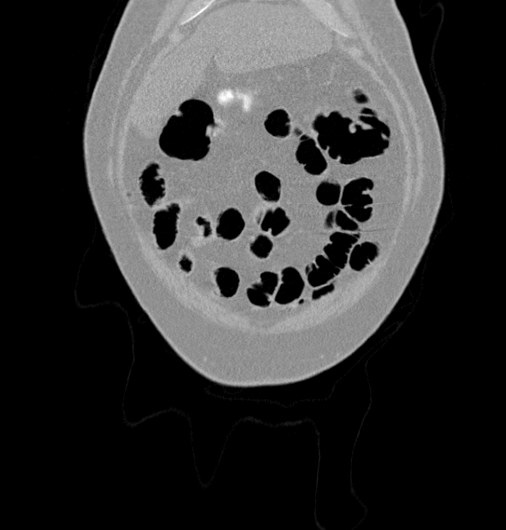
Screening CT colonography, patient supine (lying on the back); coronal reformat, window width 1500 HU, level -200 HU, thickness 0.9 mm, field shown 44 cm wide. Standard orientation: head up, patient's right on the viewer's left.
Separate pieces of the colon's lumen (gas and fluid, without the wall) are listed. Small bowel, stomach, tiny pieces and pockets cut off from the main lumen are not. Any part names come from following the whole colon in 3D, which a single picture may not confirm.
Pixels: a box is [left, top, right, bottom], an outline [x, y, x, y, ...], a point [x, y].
Colon lumen: 2 pieces.
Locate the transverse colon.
On the patient's right, [160, 100, 213, 159], 3.6 cm wide, gas-filled, no fluid; on the patient's left, outline [333, 112, 351, 121, 347, 128, 352, 134, 357, 130, 356, 126, 363, 130, 374, 128, 360, 116, 375, 117, 389, 131, 388, 136, 380, 132, 381, 138, 387, 141, 387, 146, 381, 153, 364, 155, 350, 163, 341, 162, 340, 155, 332, 157, 329, 153, 330, 146, 328, 144, 325, 148, 321, 146, 318, 140, 319, 132, 314, 123, 318, 116, 327, 117], 2.6 cm wide, no fluid.